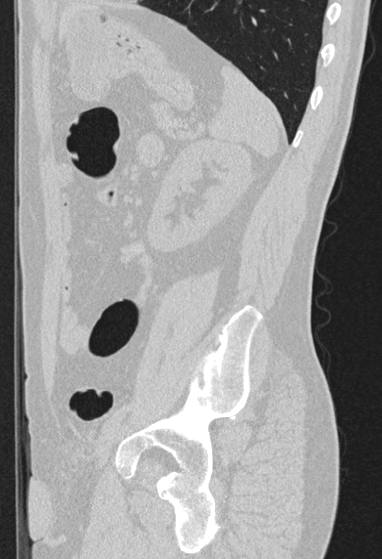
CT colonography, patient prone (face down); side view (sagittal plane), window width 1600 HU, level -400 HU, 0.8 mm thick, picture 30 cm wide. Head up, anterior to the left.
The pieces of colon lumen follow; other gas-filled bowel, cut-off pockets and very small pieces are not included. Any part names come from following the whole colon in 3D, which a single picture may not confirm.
In pixels: boxes by their left, top, right and bottom edges, outlines as x,y pairs in turn, points as (x, y).
The plane lies 6 cm left of the midline. 3 separate pieces of colon lumen.
Transverse colon at (l=67, t=108, r=118, b=176): 3.3 cm wide, gas only. Sigmoid colon at (l=70, t=390, r=112, b=419): 2.1 cm wide, filled with gas. Sigmoid colon at (l=89, t=300, r=137, b=355): 2.8 cm wide, filled with gas.